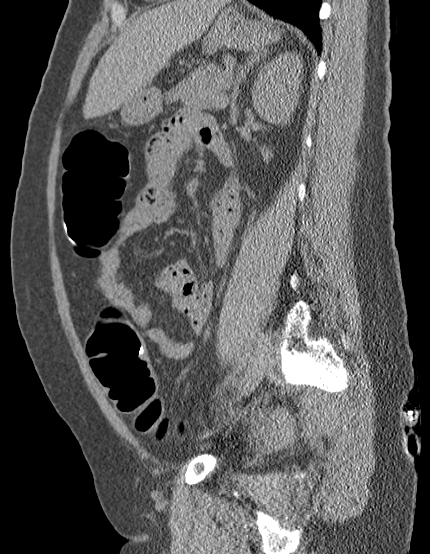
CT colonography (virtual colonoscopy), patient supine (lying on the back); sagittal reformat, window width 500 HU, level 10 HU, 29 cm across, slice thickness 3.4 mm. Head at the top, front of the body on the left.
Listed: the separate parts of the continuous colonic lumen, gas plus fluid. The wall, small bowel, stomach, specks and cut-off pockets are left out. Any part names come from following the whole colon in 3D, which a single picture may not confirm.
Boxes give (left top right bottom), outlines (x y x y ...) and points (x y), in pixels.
The plane lies 4 cm left of the midline. The open lumen of the colon shows in 3 places.
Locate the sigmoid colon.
Outline (109 325 120 325 134 333 139 343 135 358 145 364 147 377 152 380 151 393 128 409 119 407 121 400 110 395 112 387 104 385 91 364 95 359 108 358 111 352 99 350 89 354 87 351 94 333), 2.6 cm wide, filled with gas; outline (155 402 159 403 159 412 155 419 146 428 138 427 137 422 140 416), 0.9 cm wide, no fluid.
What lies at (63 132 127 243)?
Transverse colon, 3.4 cm wide, gas, with bright residue at its wall.